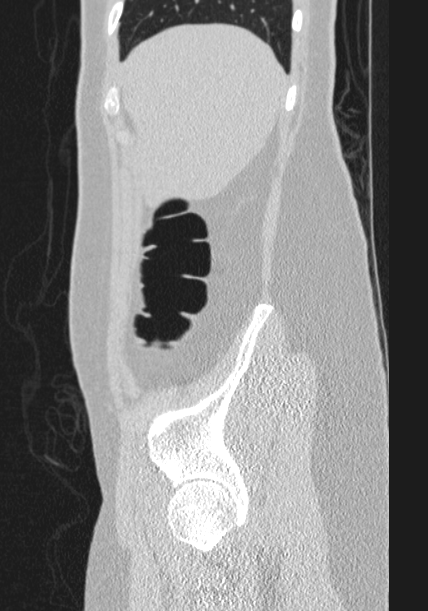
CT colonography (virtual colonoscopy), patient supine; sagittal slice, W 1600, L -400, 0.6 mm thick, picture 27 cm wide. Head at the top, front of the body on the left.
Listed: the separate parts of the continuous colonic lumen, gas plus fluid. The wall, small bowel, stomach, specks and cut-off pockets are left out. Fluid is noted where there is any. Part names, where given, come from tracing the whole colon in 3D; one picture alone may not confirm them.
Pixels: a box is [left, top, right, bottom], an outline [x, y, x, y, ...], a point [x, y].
The plane lies 10 cm right of the midline. One piece of colon lumen.
1. Ascending colon: [135, 200, 209, 342]; 2.8 cm wide.